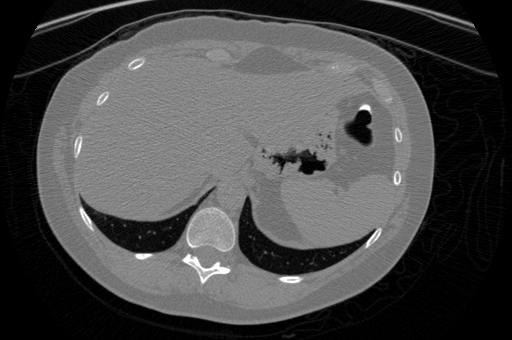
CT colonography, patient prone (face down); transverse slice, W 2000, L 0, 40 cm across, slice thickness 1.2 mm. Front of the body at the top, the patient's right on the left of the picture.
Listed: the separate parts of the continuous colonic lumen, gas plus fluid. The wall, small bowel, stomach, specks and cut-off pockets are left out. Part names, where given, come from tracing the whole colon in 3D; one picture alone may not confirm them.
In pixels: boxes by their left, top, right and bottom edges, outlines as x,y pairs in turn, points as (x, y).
Height: about 17 cm above the iliac crests. One piece of colon lumen.
1. Left colic (splenic) flexure, on the patient's left: outline (364,104,370,107,370,121,365,125,365,127,370,132,369,142,360,141,351,133,349,133,350,131,347,127,356,119,356,116,360,111,359,108); 1.2 cm wide; about 10% fluid, tagged (1090 HU), up to 8 mm deep, fluid at (l=359, t=104, r=370, b=113).